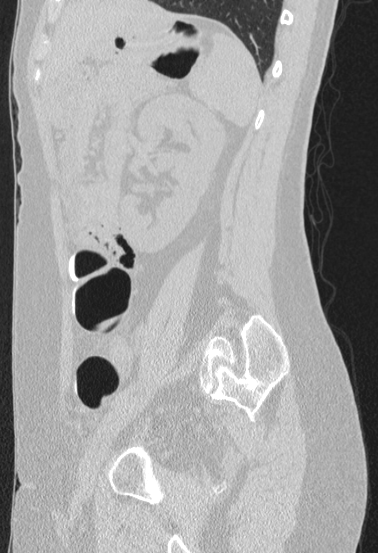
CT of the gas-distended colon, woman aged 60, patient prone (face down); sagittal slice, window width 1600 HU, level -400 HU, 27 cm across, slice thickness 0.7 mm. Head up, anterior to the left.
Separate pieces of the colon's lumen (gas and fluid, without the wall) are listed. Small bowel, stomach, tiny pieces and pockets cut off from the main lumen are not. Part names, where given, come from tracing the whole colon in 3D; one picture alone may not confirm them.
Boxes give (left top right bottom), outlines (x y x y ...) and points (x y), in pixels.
The plane lies 4 cm left of the midline. The open lumen of the colon shows in 3 places.
Transverse colon at (69 251 105 278): 1.6 cm wide, 20% of it is fluid, tagged bright, near 740 HU, up to 6 mm deep, fluid at (69 254 77 278). Transverse colon at (71 269 129 329): 2.9 cm wide, fluid fills about 5%, tagged (290 HU), up to 7 mm deep, fluid at (71 286 80 310). Sigmoid colon at (77 357 117 406): 2.6 cm wide, gas-filled, no fluid.